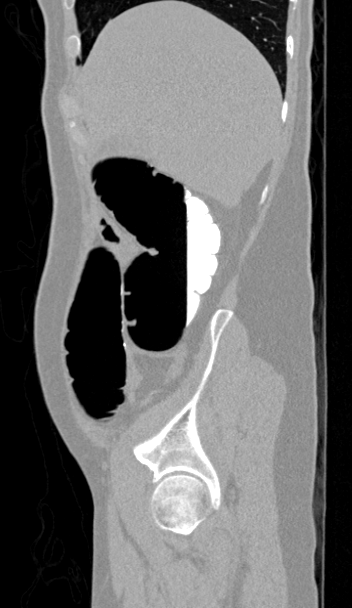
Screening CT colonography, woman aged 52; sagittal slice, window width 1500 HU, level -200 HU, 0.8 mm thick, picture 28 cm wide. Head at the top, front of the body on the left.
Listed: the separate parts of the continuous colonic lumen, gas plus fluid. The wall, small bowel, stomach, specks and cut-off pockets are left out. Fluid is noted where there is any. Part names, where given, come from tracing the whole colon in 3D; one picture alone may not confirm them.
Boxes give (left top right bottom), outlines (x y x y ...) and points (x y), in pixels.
Patient supine: fluid settles along the posterior wall.
The plane lies 9 cm right of the midline. Colon lumen: 2 pieces.
| Part | Place | Width | Content |
| --- | --- | --- | --- |
| transverse colon | (65 248 125 418) | 4.5 cm | gas-filled; some tagged residue lies along the wall |
| ascending colon | outline (109 159 144 162 153 168 152 176 159 173 171 178 173 184 185 187 207 206 220 231 215 254 217 267 210 286 200 295 199 307 177 341 165 349 140 347 128 330 137 319 128 319 125 314 125 296 131 292 125 290 124 275 141 254 155 256 159 251 141 244 98 195 93 170) | 5.5 cm | fluid fills about 20%, tagged (870 HU), up to 30 mm deep, fluid at (183 187 220 323) |